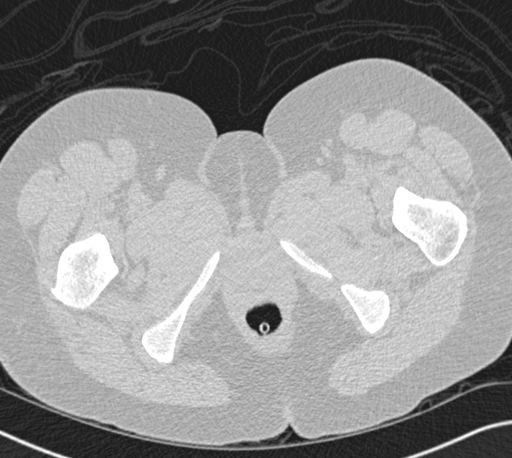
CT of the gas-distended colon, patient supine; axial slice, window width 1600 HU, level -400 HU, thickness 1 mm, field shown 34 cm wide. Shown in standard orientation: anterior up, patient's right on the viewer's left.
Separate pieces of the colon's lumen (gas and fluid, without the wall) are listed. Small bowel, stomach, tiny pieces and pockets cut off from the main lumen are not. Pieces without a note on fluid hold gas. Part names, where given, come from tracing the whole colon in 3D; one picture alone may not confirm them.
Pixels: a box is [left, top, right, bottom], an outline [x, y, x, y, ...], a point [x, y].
Level: about 18 cm below the iliac crests. Colon lumen: one piece.
Rectum, near the midline, at outline [268, 304, 273, 306, 274, 305, 278, 309, 280, 320, 276, 327, 271, 331, 269, 331, 269, 323, 263, 320, 258, 325, 259, 333, 248, 323, 246, 318, 247, 314, 254, 308, 262, 307]: 1.2 cm wide.